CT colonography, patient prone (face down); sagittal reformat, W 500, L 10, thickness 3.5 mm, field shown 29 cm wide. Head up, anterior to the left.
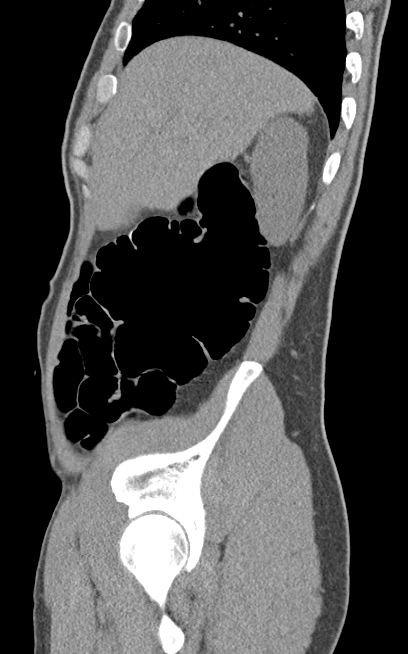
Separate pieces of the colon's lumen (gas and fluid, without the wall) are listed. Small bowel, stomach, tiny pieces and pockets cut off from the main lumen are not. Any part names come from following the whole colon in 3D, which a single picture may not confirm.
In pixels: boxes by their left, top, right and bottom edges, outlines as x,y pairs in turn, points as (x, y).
The plane lies 8 cm right of the midline. The open lumen of the colon shows in one place.
| Part | Place | Width | Content |
| --- | --- | --- | --- |
| loop of colon | outline (222,164,234,167,252,200,252,219,264,241,255,246,268,256,268,266,259,267,267,273,264,294,257,302,243,294,236,298,251,305,253,314,220,356,213,357,205,342,190,334,205,364,187,380,159,365,123,372,115,355,126,321,115,319,91,288,95,273,103,271,99,251,110,243,116,247,121,237,137,251,133,233,157,217,164,218,168,231,176,222,178,235,182,222,195,223,199,232,191,241,200,245,209,229,200,222,206,209,198,204,208,183,199,185) | 7.0 cm | filled with gas |